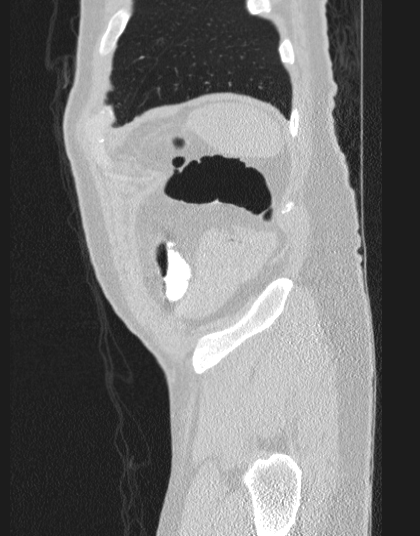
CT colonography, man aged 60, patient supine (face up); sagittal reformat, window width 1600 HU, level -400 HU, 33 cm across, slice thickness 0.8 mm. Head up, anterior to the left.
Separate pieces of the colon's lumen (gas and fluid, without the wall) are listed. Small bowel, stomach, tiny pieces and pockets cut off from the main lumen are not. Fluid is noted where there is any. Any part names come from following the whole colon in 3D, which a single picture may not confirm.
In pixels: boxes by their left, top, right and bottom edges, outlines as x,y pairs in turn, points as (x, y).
The plane lies 14 cm left of the midline. The open lumen of the colon shows in 3 places.
| Part | Place | Width | Content |
| --- | --- | --- | --- |
| transverse colon | outline (163,245,163,249,166,252,170,250,177,254,189,267,190,276,186,280,187,285,181,295,167,294,166,276,162,275,163,271,158,261,158,256,160,255,159,248,162,249) | 2.0 cm | fluid fills about 85%, tagged (1040 HU), up to 20 mm deep, fluid at (l=165, t=250, r=190, b=295) |
| descending colon | outline (214,156,238,159,245,168,256,170,264,179,270,196,269,205,256,213,217,197,198,203,166,193,167,183,176,170,181,173,192,161,199,164,203,157) | 3.3 cm | gas |
| descending colon | (l=173, t=157, r=183, b=166) | 0.7 cm | gas |